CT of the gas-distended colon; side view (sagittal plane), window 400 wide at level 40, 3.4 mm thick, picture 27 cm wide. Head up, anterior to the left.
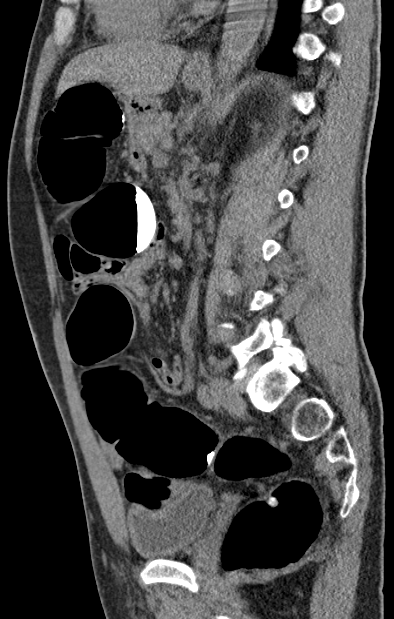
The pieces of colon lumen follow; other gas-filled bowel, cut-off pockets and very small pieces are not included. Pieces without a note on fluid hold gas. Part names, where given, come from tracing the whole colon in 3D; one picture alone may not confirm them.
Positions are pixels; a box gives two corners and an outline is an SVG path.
Position: supine (face up), as the fluid layers on the back side.
The plane lies 3 cm left of the midline. Colon lumen: 8 pieces.
| Part | Place | Width | Content |
| --- | --- | --- | --- |
| transverse colon | x1=39 y1=139 x2=107 y2=199 | 3.8 cm | gas |
| transverse colon | x1=42 y1=86 x2=121 y2=135 | 3.1 cm | gas |
| sigmoid colon | x1=68 y1=285 x2=137 y2=363 | 4.0 cm | a trace of fluid |
| transverse colon | x1=73 y1=184 x2=154 y2=256 | 4.7 cm | fluid fills about 20%, contrast-tagged, about 1010 HU, up to 15 mm deep, fluid at x1=133 y1=186 x2=154 y2=252 |
| sigmoid colon | outline M102 370L131 377L145 398L144 409L155 404L159 409L180 410L204 426L214 443L209 442L203 468L180 476L166 474L148 463L125 457L117 448L123 434L112 441L105 438L91 421L88 399L83 395L86 375Z | 4.3 cm | gas-filled; some tagged residue lies along the wall |
| sigmoid colon | x1=126 y1=475 x2=167 y2=505 | 1.4 cm | gas |
| rectosigmoid region | x1=217 y1=439 x2=281 y2=477 | 2.6 cm | gas |
| rectum | x1=224 y1=484 x2=319 y2=567 | 3.9 cm | gas, with bright residue at its wall |